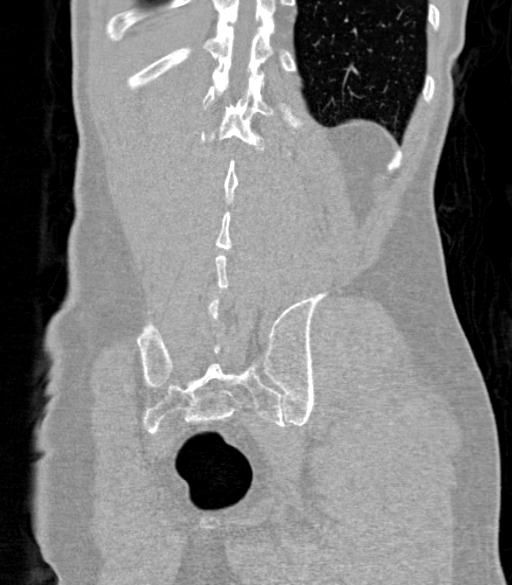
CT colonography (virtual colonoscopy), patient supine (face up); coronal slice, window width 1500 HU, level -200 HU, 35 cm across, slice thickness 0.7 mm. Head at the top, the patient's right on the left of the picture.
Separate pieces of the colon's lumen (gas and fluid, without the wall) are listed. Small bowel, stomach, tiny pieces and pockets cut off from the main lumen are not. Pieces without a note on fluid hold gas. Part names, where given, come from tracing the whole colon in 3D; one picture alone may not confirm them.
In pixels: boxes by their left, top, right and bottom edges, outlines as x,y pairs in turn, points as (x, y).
The open lumen of the colon shows in one place.
| Part | Place | Width |
| --- | --- | --- |
| rectum | (l=176, t=433, r=251, b=508) | 4.2 cm |